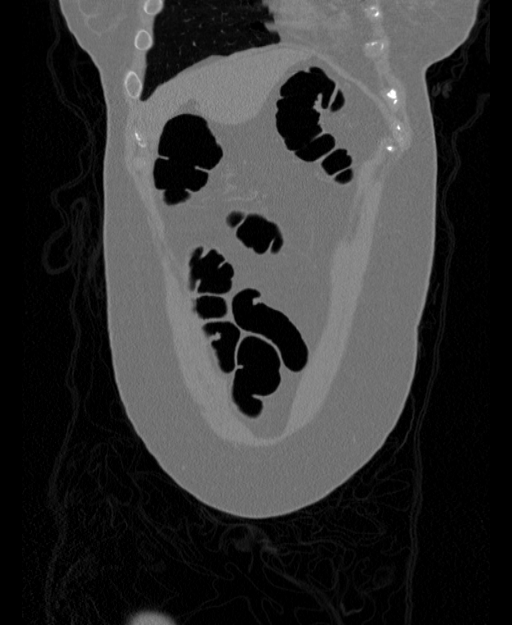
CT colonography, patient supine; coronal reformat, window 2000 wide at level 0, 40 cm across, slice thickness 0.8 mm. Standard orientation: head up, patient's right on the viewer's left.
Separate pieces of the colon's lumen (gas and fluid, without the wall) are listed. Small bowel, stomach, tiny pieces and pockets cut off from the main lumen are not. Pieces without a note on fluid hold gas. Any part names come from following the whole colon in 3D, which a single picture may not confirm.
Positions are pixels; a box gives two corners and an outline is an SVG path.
9 separate pieces of colon lumen.
Right colic (hepatic) flexure, on the patient's right, at x1=154 y1=114 x2=221 y2=203: 3.8 cm wide. Cecum, on the patient's right, at x1=191 y1=248 x2=232 y2=292: 1.9 cm wide. Transverse colon, near the midline, at x1=230 y1=215 x2=240 y2=226: 0.7 cm wide. Sigmoid colon, near the midline, at x1=233 y1=337 x2=279 y2=415: 2.8 cm wide. Transverse colon, near the midline, at outline M248 216H258L266 222L275 225L281 239V244L276 250L272 249L275 240L274 237L268 243L266 249L262 253H259L252 246H247L237 235L238 228Z: 2.4 cm wide. Transverse colon near the splenic flexure, on the patient's left, at x1=276 y1=68 x2=334 y2=160: 3.1 cm wide. Transverse colon, on the patient's left, at x1=322 y1=150 x2=350 y2=173: 1.4 cm wide. Transverse colon near the splenic flexure, on the patient's left, at x1=332 y1=92 x2=343 y2=109: 0.7 cm wide. Transverse colon, on the patient's left, at x1=336 y1=169 x2=350 y2=181: 0.7 cm wide.